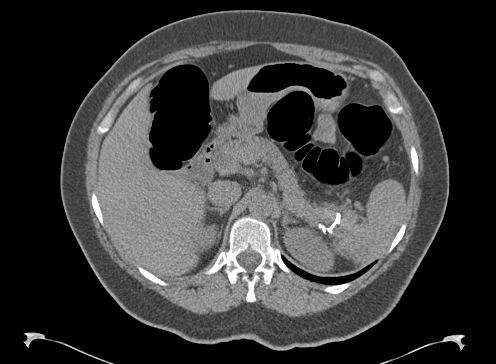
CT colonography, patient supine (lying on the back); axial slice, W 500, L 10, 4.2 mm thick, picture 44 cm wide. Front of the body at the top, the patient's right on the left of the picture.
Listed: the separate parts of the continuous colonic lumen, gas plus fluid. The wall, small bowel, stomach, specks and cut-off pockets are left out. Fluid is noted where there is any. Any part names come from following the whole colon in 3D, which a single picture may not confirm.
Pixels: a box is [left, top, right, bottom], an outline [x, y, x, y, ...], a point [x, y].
Height: about 14 cm above the iliac crests. 10 separate pieces of colon lumen.
1. Hepatic flexure, on the patient's right: [150, 66, 209, 159]; 4.5 cm wide.
2. Hepatic flexure, on the patient's right: outline [152, 151, 159, 152, 176, 161, 179, 163, 179, 166, 176, 168, 164, 168, 159, 166, 152, 157]; 1.1 cm wide.
3. Transverse colon, on the patient's left: [268, 92, 312, 140]; 2.7 cm wide.
4. Transverse colon, on the patient's left: [289, 137, 306, 148]; 0.7 cm wide.
5. Transverse colon near the splenic flexure, on the patient's left: [297, 145, 310, 159]; 0.6 cm wide.
6. Transverse colon near the splenic flexure, on the patient's left: outline [315, 148, 319, 149, 319, 151, 312, 167, 308, 170, 304, 167, 304, 161, 311, 151]; 0.9 cm wide.
7. Splenic flexure running into the transverse colon, on the patient's left: [315, 150, 348, 181]; 1.8 cm wide.
8. Descending colon near the splenic flexure, on the patient's left: [339, 105, 389, 141]; 3.1 cm wide.
9. Splenic flexure, on the patient's left: [348, 155, 358, 170]; 0.7 cm wide.
10. Descending colon near the splenic flexure, on the patient's left: [357, 146, 375, 153]; 0.7 cm wide.
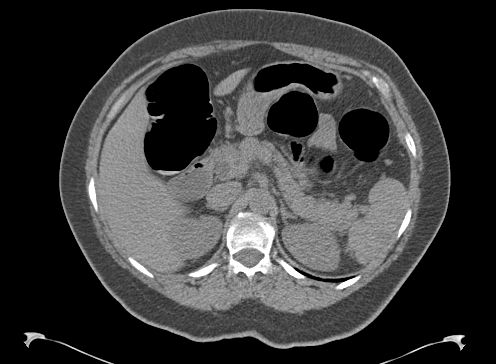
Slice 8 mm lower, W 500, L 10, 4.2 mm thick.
4 separate pieces of colon lumen.
1. Hepatic flexure, on the patient's right: [145, 66, 215, 169]; 4.5 cm wide.
2. Transverse colon, on the patient's left: [268, 93, 316, 135]; 3.5 cm wide.
3. Descending colon near the splenic flexure, on the patient's left: [340, 110, 387, 149]; 3.4 cm wide.
4. Descending colon near the splenic flexure, on the patient's left: [358, 154, 375, 159]; 0.5 cm wide.
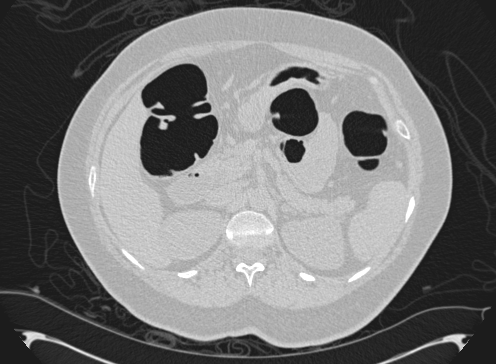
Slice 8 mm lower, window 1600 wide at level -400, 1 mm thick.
The open lumen of the colon shows in 4 places.
1. Hepatic flexure, on the patient's right: [141, 64, 217, 175]; 3.7 cm wide.
2. Transverse colon, on the patient's left: [271, 89, 317, 135]; 3.1 cm wide.
3. Descending colon near the splenic flexure, on the patient's left: [343, 111, 386, 155]; 3.3 cm wide.
4. Descending colon, on the patient's left: [359, 159, 377, 169]; 0.8 cm wide.